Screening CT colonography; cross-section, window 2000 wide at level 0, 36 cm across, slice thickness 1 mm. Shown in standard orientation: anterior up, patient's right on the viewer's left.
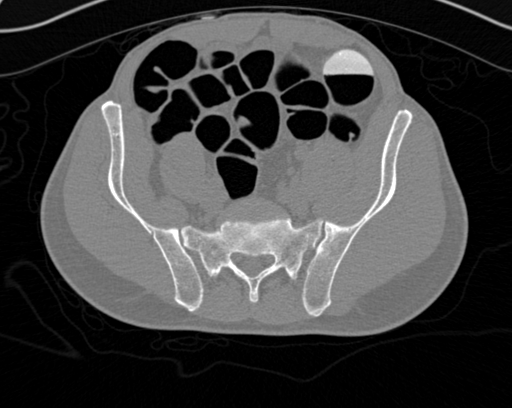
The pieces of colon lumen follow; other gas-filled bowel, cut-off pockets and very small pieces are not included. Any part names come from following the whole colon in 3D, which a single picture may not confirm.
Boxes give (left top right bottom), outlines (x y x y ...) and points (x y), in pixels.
The fluid lies against the anterior wall of the bowel, so the patient is prone (lying on the front).
The slice lies about 6 cm below the top of the iliac crests. The open lumen of the colon shows in 4 places.
1. Colonic loop, near the midline: (217 157 256 198); 2.2 cm wide; gas-filled, no fluid.
2. Colonic loop, near the midline: (225 139 253 157); 0.9 cm wide; filled with gas.
3. Colonic loop, near the midline: (234 92 278 148); 2.2 cm wide; gas only.
4. Colonic loop, on the patient's left: (324 50 374 104); 3.3 cm wide; about 50% fluid, contrast-tagged, about 590 HU, up to 20 mm deep, fluid at (324 50 374 77).